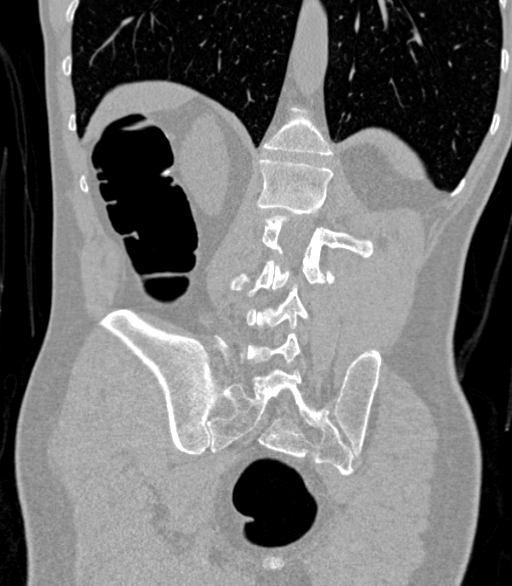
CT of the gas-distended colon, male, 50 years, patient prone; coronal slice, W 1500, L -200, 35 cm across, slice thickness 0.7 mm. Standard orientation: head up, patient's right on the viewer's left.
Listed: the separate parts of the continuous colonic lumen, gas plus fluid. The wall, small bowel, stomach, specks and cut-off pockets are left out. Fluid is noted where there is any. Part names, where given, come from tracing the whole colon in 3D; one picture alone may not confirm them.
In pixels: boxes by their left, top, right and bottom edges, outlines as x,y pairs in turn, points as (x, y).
Colon lumen: 3 pieces.
| Part | Side | Place | Width |
| --- | --- | --- | --- |
| ascending colon near the right colic (hepatic) flexure | on the patient's right | outline (130,115,143,118,121,126,120,130,138,131,154,126,169,144,172,163,159,174,172,179,170,186,182,189,197,237,191,253,194,265,186,272,138,273,124,240,131,236,138,240,138,233,134,229,121,234,109,217,107,206,115,205,117,200,105,200,102,196,100,184,107,184,108,180,98,178,103,170,94,166,92,156,106,127) | 4.1 cm |
| ascending colon | on the patient's right | (l=145, t=277, r=187, b=301) | 1.6 cm |
| rectum | near the midline | (l=233, t=460, r=316, b=546) | 4.2 cm |